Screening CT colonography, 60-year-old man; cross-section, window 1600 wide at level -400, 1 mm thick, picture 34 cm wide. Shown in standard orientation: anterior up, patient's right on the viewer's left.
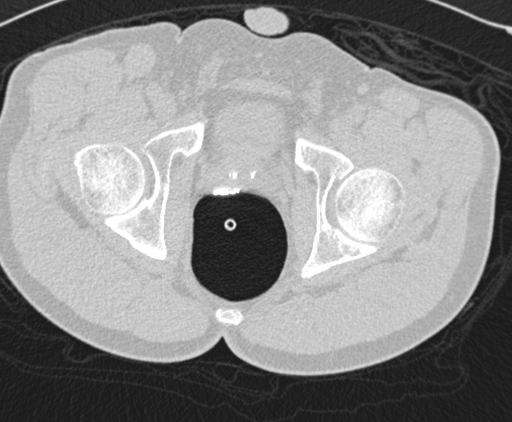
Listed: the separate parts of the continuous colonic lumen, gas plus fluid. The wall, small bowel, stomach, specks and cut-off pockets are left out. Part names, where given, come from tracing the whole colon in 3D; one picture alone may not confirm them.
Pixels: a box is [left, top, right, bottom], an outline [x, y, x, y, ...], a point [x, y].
Position: prone (lying on the front), as the fluid layers on the front side.
Level: about 16 cm below the top of the iliac crests. Colon lumen: one piece.
1. Rectum, near the midline: [192, 188, 286, 300]; 6.1 cm wide; a little fluid, tagged (560 HU), up to 7 mm deep, fluid at [208, 188, 240, 197].